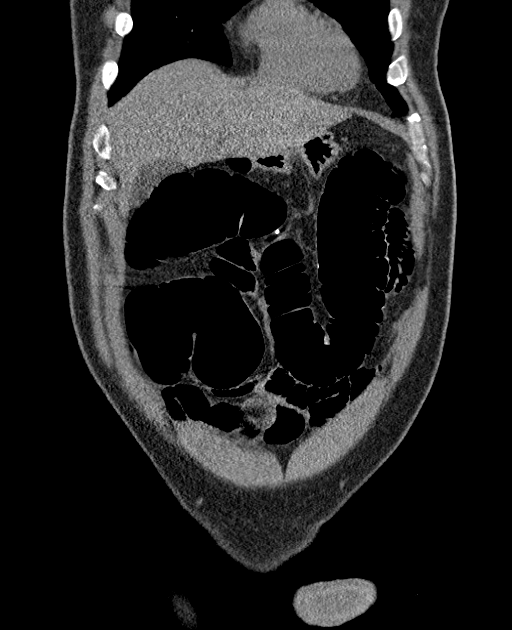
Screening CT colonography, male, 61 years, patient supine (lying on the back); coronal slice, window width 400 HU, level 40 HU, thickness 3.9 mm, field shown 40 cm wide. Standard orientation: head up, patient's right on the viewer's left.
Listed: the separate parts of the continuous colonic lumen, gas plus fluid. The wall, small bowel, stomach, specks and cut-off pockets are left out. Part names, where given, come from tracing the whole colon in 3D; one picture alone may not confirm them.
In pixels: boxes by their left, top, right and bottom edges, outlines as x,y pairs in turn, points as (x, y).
Colon lumen: 7 pieces.
1. Stretch from the ascending colon to the cecum, on the patient's right: (l=126, t=279, r=262, b=387); 5.1 cm wide; gas-filled, no fluid.
2. Hepatic flexure running into the ascending colon, on the patient's right: outline (128,245,150,257,154,260,154,262,147,265,134,264,130,261,128,257); 1.1 cm wide; gas only.
3. Transverse colon running into the hepatic flexure, on the patient's right: outline (206,170,238,177,274,196,284,206,283,220,267,233,244,236,241,228,247,203,236,222,235,234,229,235,224,225,222,239,181,254,167,252,147,231,145,234,162,256,157,257,128,240,135,215,153,203,152,195,161,189,164,180,186,174,199,188,196,175); 5.2 cm wide; gas only.
4. Transverse colon, on the patient's left: outline (280,242,292,245,300,258,297,261,291,262,273,270,271,273,266,273,263,266,266,253,271,246); 1.9 cm wide; no fluid.
5. Transverse colon, on the patient's left: outline (296,265,299,265,302,269,296,271,295,273,289,276,268,283,267,281,269,277,276,275,279,272); 0.6 cm wide; no fluid.
6. Transverse colon, on the patient's left: outline (300,275,306,279,308,288,297,295,307,295,309,299,308,303,272,313,269,308,276,302,269,301,267,288); 1.9 cm wide; filled with gas.
7. Transverse colon, on the patient's left: outline (365,151,388,165,403,186,393,203,388,195,374,194,388,206,374,208,385,213,382,223,369,222,376,226,369,232,381,232,384,243,383,254,374,258,387,266,384,286,373,286,382,294,380,319,372,322,375,334,354,369,316,385,296,377,293,365,280,360,271,324,308,309,312,324,321,329,321,343,332,346,328,327,339,320,322,293,320,205,342,159,358,161); 4.4 cm wide; gas-filled, no fluid.